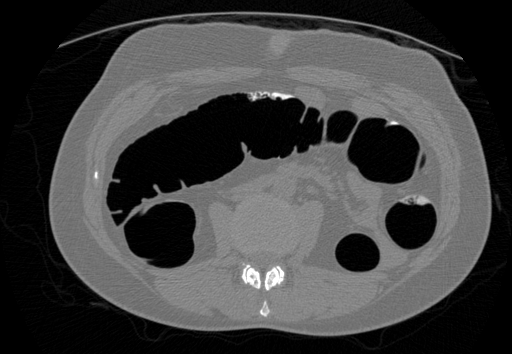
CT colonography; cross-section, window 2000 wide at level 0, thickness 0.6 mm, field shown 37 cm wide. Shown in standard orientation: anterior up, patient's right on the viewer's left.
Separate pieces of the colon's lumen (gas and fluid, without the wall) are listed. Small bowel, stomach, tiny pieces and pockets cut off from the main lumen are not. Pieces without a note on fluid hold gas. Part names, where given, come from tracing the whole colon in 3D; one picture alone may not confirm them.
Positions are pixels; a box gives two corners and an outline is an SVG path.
Position: prone, as the fluid layers on the anterior side.
The slice lies about 8 cm above the iliac crests. 6 separate pieces of colon lumen.
| Part | Side | Place | Width | Content |
| --- | --- | --- | --- | --- |
| transverse colon running into the hepatic flexure | across the midline | outline M252 91L293 95L304 106L300 124L309 108L317 110L316 122L322 120L320 140L303 151L299 152L295 144L287 155L268 158L254 156L240 141L242 160L229 171L188 186L180 178V188L166 192L153 183L156 194L143 196L121 222H115L112 215L123 210H111L107 196L110 183L121 181L113 173L125 149L213 99L238 93L245 94L248 100Z | 5.1 cm | under 5% fluid, contrast-tagged, about 440 HU, up to 8 mm deep, fluid at x1=249 y1=91 x2=294 y2=101 |
| ascending colon near the hepatic flexure | on the patient's right | x1=124 y1=202 x2=194 y2=267 | 4.0 cm | gas |
| transverse colon | on the patient's left | x1=327 y1=111 x2=356 y2=142 | 1.8 cm | gas |
| descending colon | on the patient's left | x1=336 y1=234 x2=378 y2=270 | 2.7 cm | gas |
| transverse colon | on the patient's left | x1=348 y1=118 x2=418 y2=182 | 3.9 cm | under 5% fluid, tagged (480 HU), up to 4 mm deep, fluid at x1=389 y1=121 x2=399 y2=125 |
| transverse colon | on the patient's left | x1=386 y1=196 x2=435 y2=248 | 3.0 cm | fluid fills about 5%, tagged bright, near 380 HU, up to 7 mm deep, fluid at x1=415 y1=196 x2=429 y2=205 |